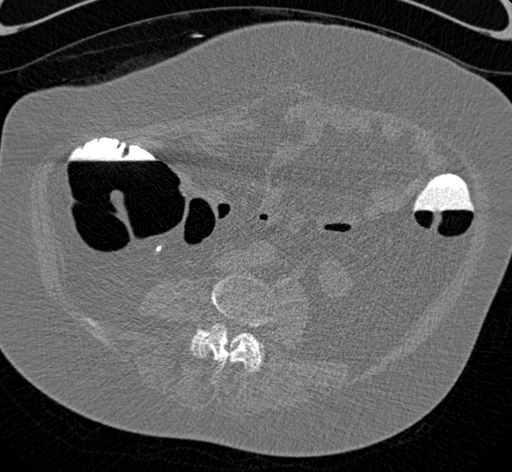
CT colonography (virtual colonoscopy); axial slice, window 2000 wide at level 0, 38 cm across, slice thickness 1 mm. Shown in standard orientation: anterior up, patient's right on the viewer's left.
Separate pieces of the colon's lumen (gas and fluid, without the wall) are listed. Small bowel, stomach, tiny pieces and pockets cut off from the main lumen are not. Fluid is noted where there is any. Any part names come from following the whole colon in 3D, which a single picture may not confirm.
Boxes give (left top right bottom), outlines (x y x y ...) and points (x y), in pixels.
Position: prone (face down), as the fluid layers on the anterior side.
Height: at the top of the iliac crests. Colon lumen: 2 pieces.
1. Colonic loop, on the patient's right: (68 137 184 250); 4.0 cm wide; 15% of it is fluid, contrast-tagged, about 1410 HU, up to 21 mm deep, fluid at (70 137 156 164).
2. Colonic loop, on the patient's left: (414 173 473 235); 2.9 cm wide; about 65% fluid, contrast-tagged, about 950 HU, up to 30 mm deep, fluid at (414 173 473 212).